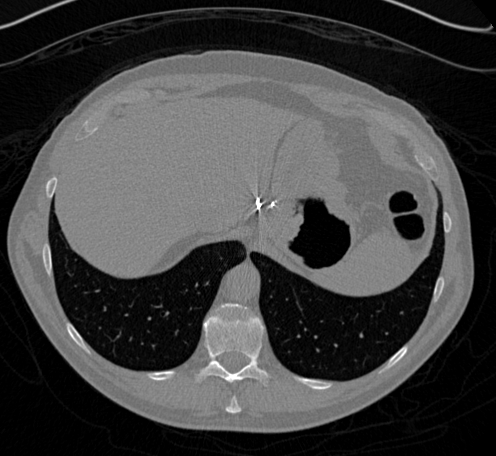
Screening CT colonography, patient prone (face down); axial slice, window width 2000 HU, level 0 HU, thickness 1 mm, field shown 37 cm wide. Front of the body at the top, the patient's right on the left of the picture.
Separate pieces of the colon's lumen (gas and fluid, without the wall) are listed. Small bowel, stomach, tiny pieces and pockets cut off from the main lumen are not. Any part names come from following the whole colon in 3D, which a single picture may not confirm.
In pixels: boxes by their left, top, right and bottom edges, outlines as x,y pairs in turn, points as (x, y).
Height: about 16 cm above the top of the iliac crests. Colon lumen: 2 pieces.
Splenic flexure, on the patient's left, at (l=390, t=191, r=416, b=212): 1.4 cm wide, gas only. Splenic flexure, on the patient's left, at (l=394, t=214, r=423, b=238): 1.8 cm wide, no fluid.